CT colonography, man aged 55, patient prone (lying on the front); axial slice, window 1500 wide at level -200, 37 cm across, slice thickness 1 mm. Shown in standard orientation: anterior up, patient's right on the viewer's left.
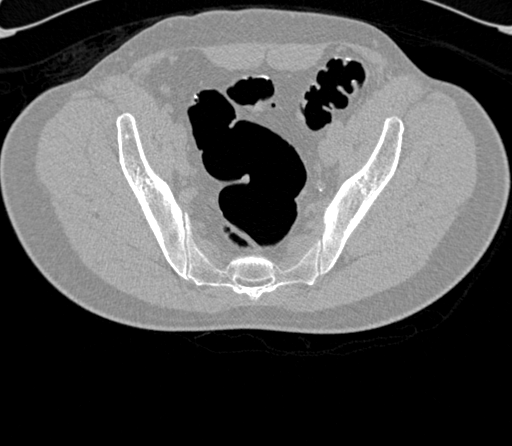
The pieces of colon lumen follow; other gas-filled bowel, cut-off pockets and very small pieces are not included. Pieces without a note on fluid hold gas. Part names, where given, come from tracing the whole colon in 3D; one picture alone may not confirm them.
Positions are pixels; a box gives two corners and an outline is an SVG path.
Height: about 9 cm below the iliac crests. 3 separate pieces of colon lumen.
Stretch from the rectum to the sigmoid colon, across the midline, at outline M208 90L222 95L233 108L234 117L227 125L230 129L239 121L266 128L291 146L303 165L305 180L293 198L296 215L287 232L274 243H258L227 219L220 207V192L228 186L248 184L250 175L246 172L239 178L219 179L205 167L188 110L199 102L200 92Z: 4.3 cm wide. Sigmoid colon, near the midline, at x1=227 y1=77 x2=273 y2=104: 1.7 cm wide. Sigmoid colon, on the patient's left, at outline M332 59H339L344 67L351 61L359 63L364 77L360 83L355 78L350 80L351 92L337 84L335 88L346 97V105L336 107L331 101L328 102V106L322 104L321 108L330 114V121L317 129H312L307 124L304 114L308 103L305 95L313 86L317 91L321 88L317 80L318 73L327 72L329 69L327 64Z: 1.5 cm wide.